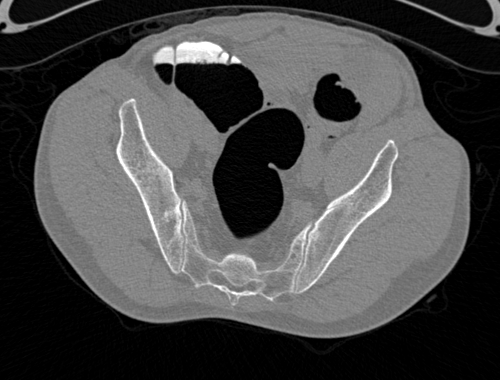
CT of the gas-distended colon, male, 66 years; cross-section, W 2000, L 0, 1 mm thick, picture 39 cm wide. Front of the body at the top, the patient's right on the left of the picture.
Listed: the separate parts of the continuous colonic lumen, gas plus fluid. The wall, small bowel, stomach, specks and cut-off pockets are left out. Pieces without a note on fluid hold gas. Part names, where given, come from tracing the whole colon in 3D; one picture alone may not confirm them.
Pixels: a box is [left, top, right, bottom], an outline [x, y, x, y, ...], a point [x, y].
Patient prone: fluid settles along the front wall.
The slice lies about 9 cm below the iliac crests. Colon lumen: 2 pieces.
| Part | Side | Place | Width | Content |
| --- | --- | --- | --- | --- |
| loop of colon | on the patient's right | outline [200, 41, 217, 44, 239, 59, 261, 91, 261, 106, 223, 132, 178, 88, 175, 64, 169, 83, 155, 67, 154, 54, 159, 49] | 4.7 cm | fluid fills about 25%, tagged (850 HU), up to 20 mm deep, fluid at [154, 41, 241, 65] |
| loop of colon | across the midline | [213, 109, 303, 236] | 5.0 cm | gas |